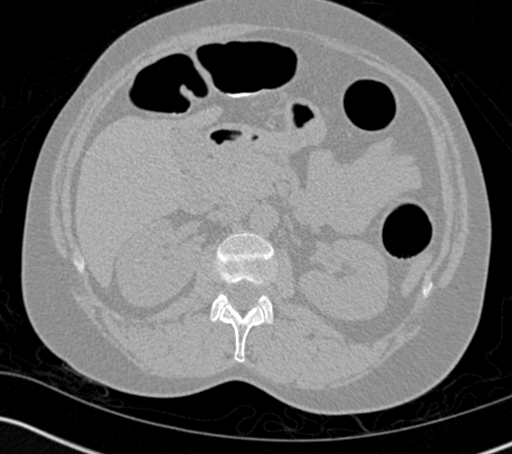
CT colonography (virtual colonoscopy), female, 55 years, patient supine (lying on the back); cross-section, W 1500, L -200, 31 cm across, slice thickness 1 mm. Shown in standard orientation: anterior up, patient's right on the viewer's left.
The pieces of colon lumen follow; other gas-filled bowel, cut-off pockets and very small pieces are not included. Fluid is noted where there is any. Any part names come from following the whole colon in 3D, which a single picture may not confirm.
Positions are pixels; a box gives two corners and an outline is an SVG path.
The slice lies about 8 cm above the iliac crests. 4 separate pieces of colon lumen.
Transverse colon, on the patient's right, at x1=130 y1=54 x2=206 y2=112: 2.7 cm wide. Transverse colon, near the midline, at x1=197 y1=42 x2=296 y2=97: 3.3 cm wide, 5% of it is fluid, tagged bright, near 300 HU, fluid at x1=227 y1=88 x2=266 y2=97. Transverse colon near the splenic flexure, on the patient's left, at x1=344 y1=80 x2=394 y2=129: 2.9 cm wide. Descending colon, on the patient's left, at x1=383 y1=204 x2=431 y2=257: 2.9 cm wide.